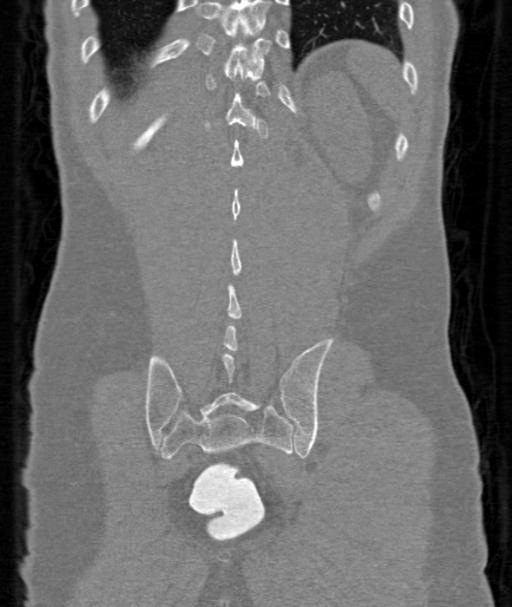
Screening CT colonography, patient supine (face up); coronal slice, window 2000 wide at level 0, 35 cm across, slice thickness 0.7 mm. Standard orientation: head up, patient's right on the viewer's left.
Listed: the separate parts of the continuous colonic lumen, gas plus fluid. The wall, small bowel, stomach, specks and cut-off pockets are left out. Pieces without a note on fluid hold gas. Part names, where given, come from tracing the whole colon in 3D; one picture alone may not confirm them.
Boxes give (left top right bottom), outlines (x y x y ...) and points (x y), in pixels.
Colon lumen: one piece.
| Part | Side | Place | Width | Content |
| --- | --- | --- | --- | --- |
| rectum | near the midline | (190 464 264 540) | 2.7 cm | fluid-filled, almost no gas, tagged (770 HU) |